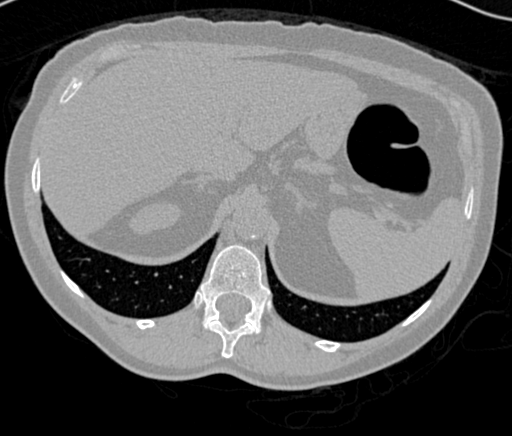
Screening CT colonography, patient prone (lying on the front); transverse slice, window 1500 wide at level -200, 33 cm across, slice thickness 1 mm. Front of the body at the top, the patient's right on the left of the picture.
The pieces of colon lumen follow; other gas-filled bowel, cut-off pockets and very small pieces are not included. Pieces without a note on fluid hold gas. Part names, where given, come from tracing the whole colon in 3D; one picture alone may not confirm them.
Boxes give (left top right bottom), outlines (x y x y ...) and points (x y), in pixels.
The slice lies about 14 cm above the iliac crests. One piece of colon lumen.
1. Splenic flexure, on the patient's left: (347 105 429 192); 2.8 cm wide.